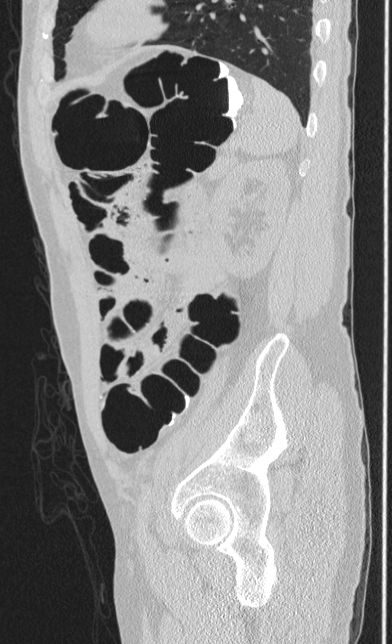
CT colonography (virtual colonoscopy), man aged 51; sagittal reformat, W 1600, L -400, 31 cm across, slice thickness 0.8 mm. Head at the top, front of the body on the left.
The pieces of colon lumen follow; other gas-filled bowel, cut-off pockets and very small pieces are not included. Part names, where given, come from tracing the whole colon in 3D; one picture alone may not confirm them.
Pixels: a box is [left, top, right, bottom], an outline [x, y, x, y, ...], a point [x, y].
Patient supine (face up): fluid settles along the back wall.
The plane lies 8 cm left of the midline. Colon lumen: 8 pieces.
Transverse colon at [52, 90, 148, 170]: 4.2 cm wide, gas only. Sigmoid colon near the descending colon at outline [151, 375, 171, 383, 182, 394, 184, 406, 180, 412, 170, 412, 170, 420, 162, 424, 150, 444, 145, 447, 140, 444, 134, 452, 123, 451, 109, 439, 103, 426, 102, 412, 108, 394, 115, 386, 126, 384, 125, 389, 151, 409, 142, 391, 143, 380]: 3.9 cm wide, gas-filled; some tagged residue lies along the wall. Sigmoid colon at outline [115, 318, 121, 320, 129, 332, 122, 337, 113, 337, 111, 335, 112, 331, 109, 328]: 1.2 cm wide, gas only. Descending colon running into the splenic flexure at outline [166, 51, 182, 56, 181, 67, 195, 56, 221, 62, 243, 101, 233, 116, 236, 127, 219, 144, 192, 141, 214, 149, 214, 158, 200, 171, 186, 167, 189, 178, 162, 189, 161, 203, 175, 207, 169, 225, 160, 228, 161, 216, 145, 206, 153, 176, 160, 173, 153, 165, 161, 164, 151, 157, 156, 148, 151, 138, 158, 135, 150, 121, 168, 103, 189, 95, 178, 92, 176, 82, 168, 98, 159, 76, 162, 101, 145, 107, 126, 91, 124, 80]: 4.0 cm wide, fluid fills about 5%, tagged (1140 HU), fluid at outline [218, 62, 221, 62, 227, 69, 227, 75, 234, 80, 237, 89, 242, 95, 243, 101, 236, 111, 236, 115, 233, 116, 236, 121, 236, 127, 233, 127, 232, 125, 232, 121, 230, 119, 232, 116, 224, 114, 228, 110, 226, 79, 227, 78, 225, 76, 218, 77]. Sigmoid colon at [124, 301, 150, 330]: 1.8 cm wide, no fluid. Junction of the sigmoid and descending colon at outline [174, 359, 183, 362, 197, 376, 198, 387, 192, 395, 187, 393, 171, 377, 163, 372, 165, 364]: 1.5 cm wide, gas only. Junction of the sigmoid and descending colon at outline [189, 335, 194, 339, 208, 345, 214, 352, 214, 358, 211, 360, 210, 365, 206, 371, 199, 372, 188, 360, 180, 355, 183, 340]: 1.9 cm wide, gas only. Descending colon near the sigmoid colon at [189, 294, 238, 346]: 2.8 cm wide, filled with gas.